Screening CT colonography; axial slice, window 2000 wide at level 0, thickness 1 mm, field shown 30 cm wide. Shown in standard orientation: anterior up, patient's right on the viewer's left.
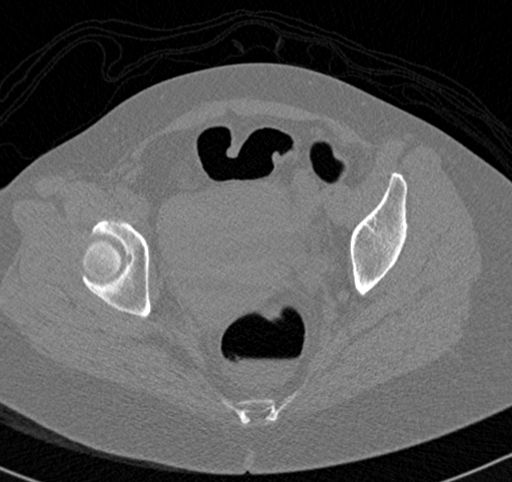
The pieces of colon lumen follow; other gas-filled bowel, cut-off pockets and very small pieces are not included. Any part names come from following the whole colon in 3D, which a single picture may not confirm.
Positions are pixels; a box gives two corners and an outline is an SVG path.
The fluid lies against the back wall of the bowel, so the patient is supine (face up).
The slice lies about 11 cm below the iliac crests. Colon lumen: 3 pieces.
Sigmoid colon, near the midline, at x1=198 y1=127 x2=292 y2=179: 1.9 cm wide, no fluid. Rectum, near the midline, at x1=222 y1=309 x2=303 y2=389: 3.9 cm wide, about 35% fluid, not tagged, about 20 HU, up to 21 mm deep, fluid at x1=226 y1=355 x2=295 y2=389. Sigmoid colon, on the patient's left, at x1=311 y1=143 x2=341 y2=181: 1.3 cm wide, no fluid.